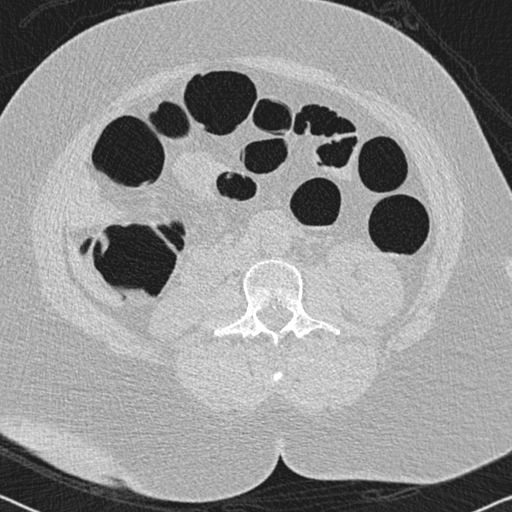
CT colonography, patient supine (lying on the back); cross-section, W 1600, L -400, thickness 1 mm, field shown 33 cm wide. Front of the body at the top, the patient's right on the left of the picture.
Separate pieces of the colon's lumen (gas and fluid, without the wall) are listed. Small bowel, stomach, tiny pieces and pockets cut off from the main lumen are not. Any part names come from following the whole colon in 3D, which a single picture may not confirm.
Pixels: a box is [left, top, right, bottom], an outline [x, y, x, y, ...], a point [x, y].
Height: about 6 cm above the top of the iliac crests. 8 separate pieces of colon lumen.
1. Loop of colon, on the patient's right: [92, 116, 163, 186]; 3.9 cm wide; no fluid.
2. Loop of colon, on the patient's right: [94, 225, 175, 295]; 3.8 cm wide; no fluid.
3. Loop of colon, on the patient's right: [150, 102, 188, 136]; 1.9 cm wide; filled with gas.
4. Loop of colon, on the patient's right: outline [174, 223, 181, 226, 184, 232, 183, 234, 179, 235, 183, 242, 182, 248, 179, 250, 158, 228, 161, 226, 165, 226, 170, 229]; 0.8 cm wide; gas only.
5. Loop of colon, on the patient's right: [184, 71, 256, 134]; 3.7 cm wide; gas-filled, no fluid.
6. Loop of colon, on the patient's left: [290, 178, 340, 228]; 2.9 cm wide; filled with gas.
7. Loop of colon, on the patient's left: [359, 137, 406, 191]; 3.0 cm wide; gas-filled, no fluid.
8. Loop of colon, on the patient's left: [369, 195, 428, 253]; 3.6 cm wide; filled with gas.